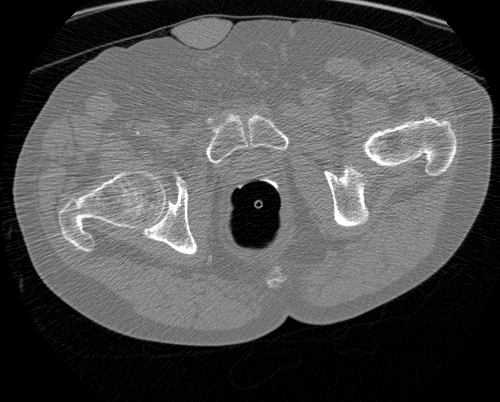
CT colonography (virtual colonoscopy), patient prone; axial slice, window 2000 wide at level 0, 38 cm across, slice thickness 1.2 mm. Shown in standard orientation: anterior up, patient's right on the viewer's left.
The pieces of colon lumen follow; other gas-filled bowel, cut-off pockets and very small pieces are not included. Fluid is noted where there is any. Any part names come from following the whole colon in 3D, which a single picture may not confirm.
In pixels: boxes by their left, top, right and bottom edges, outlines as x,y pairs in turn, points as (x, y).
Level: about 17 cm below the top of the iliac crests. The open lumen of the colon shows in one place.
1. Rectum, near the midline: (l=231, t=178, r=279, b=247); 3.5 cm wide; a little fluid, contrast-tagged, about 830 HU, fluid at (l=260, t=178, r=277, b=189).